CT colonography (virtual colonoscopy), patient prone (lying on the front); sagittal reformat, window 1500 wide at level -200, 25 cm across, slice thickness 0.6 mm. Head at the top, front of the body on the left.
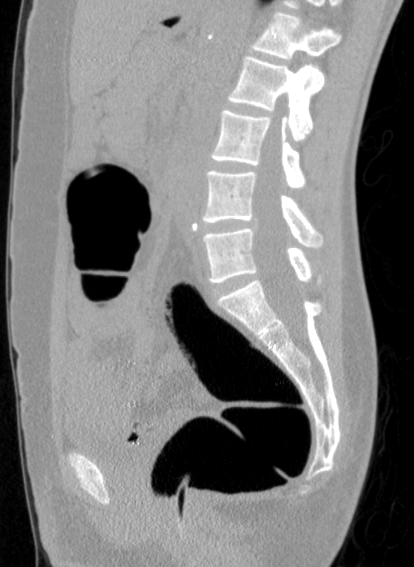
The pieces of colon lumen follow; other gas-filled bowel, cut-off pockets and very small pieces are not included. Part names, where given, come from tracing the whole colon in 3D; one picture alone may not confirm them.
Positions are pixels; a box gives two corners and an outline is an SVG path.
The plane lies 1 cm left of the midline. The open lumen of the colon shows in 4 places.
1. Transverse colon: x1=67 y1=165 x2=149 y2=270; 4.4 cm wide; gas only.
2. Transverse colon: x1=83 y1=275 x2=125 y2=299; 1.4 cm wide; gas only.
3. Rectum: x1=152 y1=407 x2=309 y2=495; 3.7 cm wide; gas-filled, no fluid.
4. Rectosigmoid region: outline M180 284L192 288L212 314L277 367L301 402L227 401L212 394L175 329L172 292Z; 3.5 cm wide; gas only.